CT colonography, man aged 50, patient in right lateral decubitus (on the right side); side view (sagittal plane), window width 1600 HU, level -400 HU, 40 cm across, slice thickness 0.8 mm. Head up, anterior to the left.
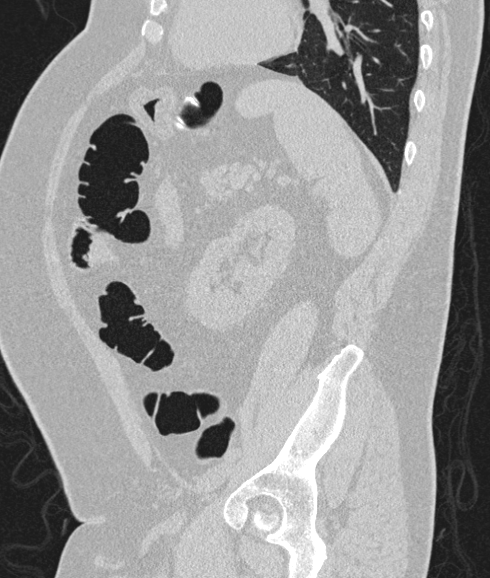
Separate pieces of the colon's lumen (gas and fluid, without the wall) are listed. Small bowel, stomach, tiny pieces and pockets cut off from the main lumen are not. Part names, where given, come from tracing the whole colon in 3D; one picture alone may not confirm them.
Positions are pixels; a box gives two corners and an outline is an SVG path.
The plane lies 6 cm left of the midline. The open lumen of the colon shows in 6 places.
1. Transverse colon: x1=78 y1=114 x2=149 y2=243; 3.9 cm wide; filled with gas.
2. Descending colon near the sigmoid colon: outline M112 282L126 285L134 296L133 303L143 310L142 314L130 316L127 320L131 322L142 318L140 320L145 322L141 325H151L159 334V340L169 345L173 353L169 364L153 370L144 364L154 351L153 347L136 362L118 351L117 345L111 347L102 340L99 330L108 325L101 319L99 297L108 294L106 289Z; 2.7 cm wide; gas only.
3. Sigmoid colon: x1=144 y1=394 x2=156 y2=415; 0.9 cm wide; no fluid.
4. Sigmoid colon: x1=155 y1=392 x2=218 y2=435; 3.1 cm wide; gas only.
5. Splenic flexure running into the transverse colon: outline M207 82L217 84L220 88V105L204 123L190 126L186 123L182 114L188 106L192 108L200 107V102L195 94L199 93L202 86Z; 1.9 cm wide; gas-filled; some tagged residue lies along the wall.
6. Sigmoid colon: outline M226 417L229 418L234 425L229 433L224 452L218 457L199 456L196 449L203 432L211 426L220 424Z; 2.2 cm wide; filled with gas.